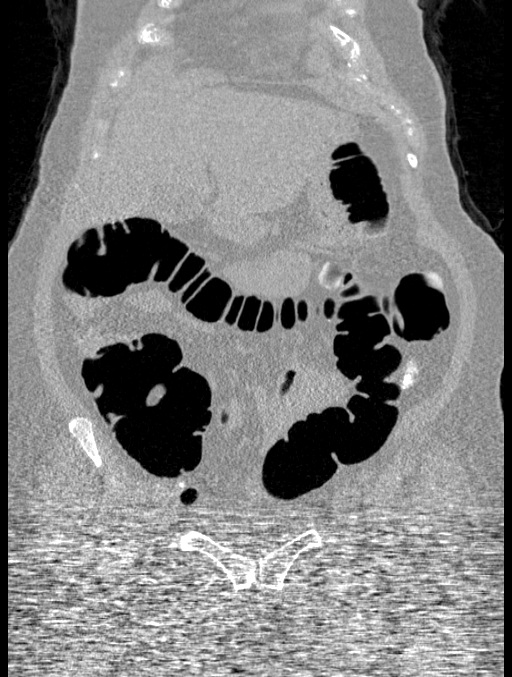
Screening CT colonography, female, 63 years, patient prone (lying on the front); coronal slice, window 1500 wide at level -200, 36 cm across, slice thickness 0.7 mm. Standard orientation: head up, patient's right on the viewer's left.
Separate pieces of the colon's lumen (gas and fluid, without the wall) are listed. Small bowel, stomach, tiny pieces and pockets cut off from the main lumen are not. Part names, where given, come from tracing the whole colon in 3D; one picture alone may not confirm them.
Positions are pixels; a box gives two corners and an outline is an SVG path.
The open lumen of the colon shows in 17 places.
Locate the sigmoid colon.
On the patient's left, outline M365 297L378 308L366 315L381 314L389 329L372 348L388 345L400 355L381 380L398 389L395 398L383 401L396 408L395 422L372 454L343 463L331 451L335 470L318 487L292 498L274 496L265 487L263 466L278 441H289L293 425L330 407L344 409L353 423L350 399L370 397L357 389L362 375L349 378L334 353L335 337L349 334L336 327L344 320L340 308Z, 3.8 cm wide, gas only; sigmoid colon near the descending colon, on the patient's left, x1=401 y1=362 x2=417 y2=388, 0.8 cm wide, filled with fluid, tagged bright, near 470 HU.
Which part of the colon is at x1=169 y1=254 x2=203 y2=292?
Transverse colon, 1.2 cm wide, filled with gas.
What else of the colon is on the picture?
Transverse colon near the hepatic flexure, on the patient's right, outline M133 218L155 221L161 234L166 231L187 248L169 276L154 279L160 263L157 260L146 279L131 281L122 292L113 295L95 296L85 286L83 295L68 287L63 276L73 243L77 249L85 243L86 232L94 229L99 240L95 254L105 255L104 226L115 230L118 222L124 233L129 234L131 230L125 220Z, 3.3 cm wide, gas-filled, no fluid.
Ascending colon near the cecum, on the patient's right, x1=79 y1=336 x2=122 y2=338, 0.2 cm wide, filled with fluid.
Cecum near the ascending colon, on the patient's right, outline M149 333L176 342L181 358L172 373L185 367L202 376L210 391L206 408L209 421L201 426L204 430L191 433L201 437L199 461L191 470L180 467L174 476L152 473L128 453L114 429L126 415L109 411L105 414L107 421L96 402L104 384L100 382L90 390L82 374L85 359L95 361L105 354L97 353L100 349L122 344L135 352L143 348L142 337Z (less an island that is not lumen, at outline M158 382L164 383L167 389L166 394L157 405L147 407L144 402L147 392Z), 4.5 cm wide, filled with gas.
Transverse colon, on the patient's right, x1=182 y1=270 x2=209 y2=302, 0.5 cm wide, no fluid.
Transverse colon, on the patient's right, outline M213 278L225 282L230 289V296L218 319L208 321L196 317L187 309L186 305L207 282Z, 2.2 cm wide, no fluid.
Transverse colon, near the midline, x1=226 y1=296 x2=242 y2=323, 0.7 cm wide, gas-filled, no fluid.
Transverse colon, near the midline, outline M252 296L255 297L258 301H260L255 316L253 328L251 330L242 329L238 326V322L243 311L246 299Z, 1.1 cm wide, no fluid.
Transverse colon, near the midline, x1=257 y1=302 x2=272 y2=331, 0.9 cm wide, filled with gas.
Transverse colon, on the patient's left, x1=281 y1=298 x2=294 y2=328, 0.9 cm wide, no fluid.
Transverse colon, on the patient's left, x1=298 y1=302 x2=306 y2=319, 0.7 cm wide, gas only.
Transverse colon, on the patient's left, x1=325 y1=299 x2=333 y2=317, 0.6 cm wide, no fluid.
Transverse colon near the splenic flexure, on the patient's left, x1=330 y1=155 x2=387 y2=235, 3.1 cm wide, almost all gas.
Transverse colon near the splenic flexure, on the patient's left, x1=332 y1=143 x2=360 y2=159, 0.8 cm wide, no fluid.
Transverse colon, on the patient's left, x1=394 y1=274 x2=448 y2=340, 3.1 cm wide, gas-filled, no fluid.